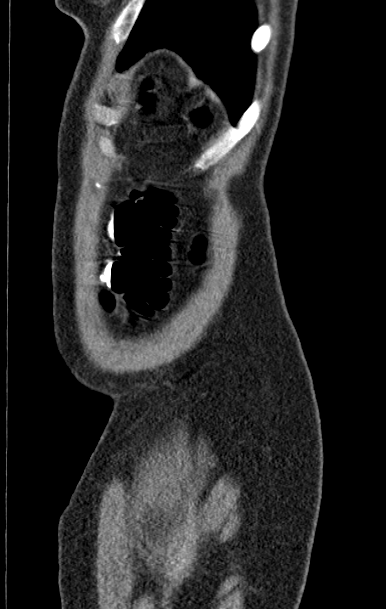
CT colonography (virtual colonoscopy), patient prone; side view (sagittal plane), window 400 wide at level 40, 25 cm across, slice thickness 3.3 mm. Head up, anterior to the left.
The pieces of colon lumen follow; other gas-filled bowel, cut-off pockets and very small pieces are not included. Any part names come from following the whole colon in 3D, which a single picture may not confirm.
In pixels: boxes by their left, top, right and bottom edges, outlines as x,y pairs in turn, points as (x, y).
The plane lies 13 cm left of the midline. Colon lumen: one piece.
| Part | Place | Width | Content |
| --- | --- | --- | --- |
| transverse colon | outline (150,193,169,197,175,212,169,215,174,219,170,226,156,225,169,233,168,237,157,238,165,242,168,257,151,255,147,259,149,263,168,267,167,274,154,277,168,281,163,291,166,298,160,307,143,298,148,309,144,313,129,302,128,292,116,291,102,276,110,263,125,266,121,259,129,257,122,253,128,244,120,243,116,233,110,231,111,222,124,205,142,203) | 2.7 cm | 5% of it is fluid, contrast-tagged, about 840 HU, up to 8 mm deep, fluid at (l=110, t=222, r=114, b=232) and (l=102, t=263, r=113, b=286) |